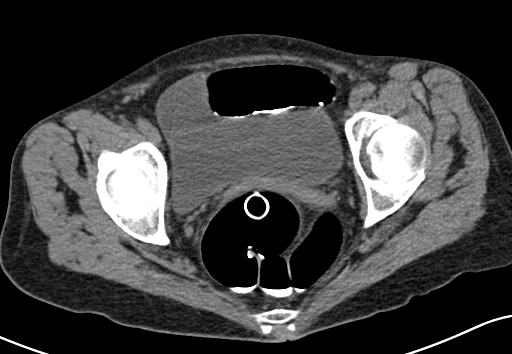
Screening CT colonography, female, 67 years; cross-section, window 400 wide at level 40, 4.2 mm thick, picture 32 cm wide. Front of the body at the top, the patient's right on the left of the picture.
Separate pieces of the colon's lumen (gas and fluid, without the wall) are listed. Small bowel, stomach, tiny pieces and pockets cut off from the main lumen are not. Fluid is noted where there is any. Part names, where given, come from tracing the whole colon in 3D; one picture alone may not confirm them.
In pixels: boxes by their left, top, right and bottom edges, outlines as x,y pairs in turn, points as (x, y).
Patient supine: fluid settles along the posterior wall.
Height: about 13 cm below the top of the iliac crests. Colon lumen: 3 pieces.
| Part | Side | Place | Width | Content |
| --- | --- | --- | --- | --- |
| rectum | near the midline | outline (274,195,294,210,295,230,277,250,261,252,259,247,249,244,245,256,255,261,255,287,248,291,233,290,208,268,203,255,204,237,218,214,244,197,241,206,244,214,250,220,262,221,271,210,270,200) | 2.7 cm | under 5% fluid, contrast-tagged, about 480 HU, up to 5 mm deep, fluid at (l=230, t=284, r=255, b=291) |
| sigmoid colon | across the midline | (l=211, t=67, r=330, b=117) | 2.9 cm | under 5% fluid, tagged bright, near 470 HU, fluid at (l=266, t=104, r=293, b=113) |
| rectosigmoid region | near the midline | outline (323,219,334,223,339,236,331,261,303,290,292,290,286,295,266,292,261,282,263,264,273,260,282,261,288,286,294,287,291,259) | 2.0 cm | about 10% fluid, tagged bright, near 660 HU, up to 7 mm deep, fluid at (l=263, t=285, r=303, b=295) |